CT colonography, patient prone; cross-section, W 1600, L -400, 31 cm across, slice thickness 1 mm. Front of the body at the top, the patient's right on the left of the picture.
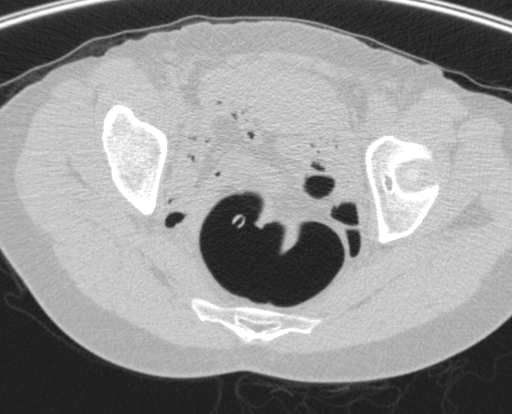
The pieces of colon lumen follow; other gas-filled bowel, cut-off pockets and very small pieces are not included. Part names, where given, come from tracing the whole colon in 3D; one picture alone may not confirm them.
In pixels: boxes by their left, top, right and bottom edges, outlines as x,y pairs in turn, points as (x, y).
Level: about 10 cm below the iliac crests. Colon lumen: one piece.
1. Rectum, near the midline: outline (235,195,259,200,255,227,261,230,273,223,280,226,279,255,296,245,305,224,317,223,330,229,338,238,343,255,326,285,290,305,253,300,222,285,204,258,201,233,214,208); 4.0 cm wide; gas only.